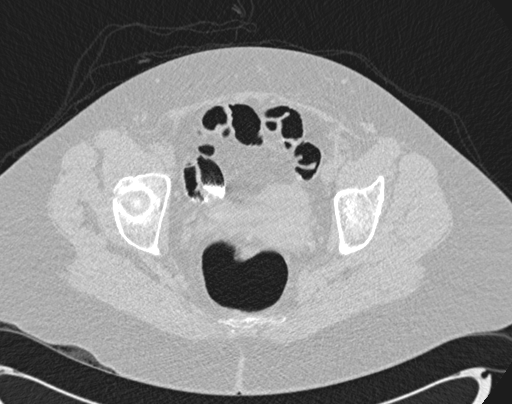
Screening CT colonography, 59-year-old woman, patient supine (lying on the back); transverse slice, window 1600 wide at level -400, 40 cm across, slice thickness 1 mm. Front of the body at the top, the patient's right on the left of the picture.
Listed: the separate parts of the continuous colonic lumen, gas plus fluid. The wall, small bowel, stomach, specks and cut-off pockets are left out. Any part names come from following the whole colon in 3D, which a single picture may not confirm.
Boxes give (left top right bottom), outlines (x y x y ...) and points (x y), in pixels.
Level: about 12 cm below the top of the iliac crests. Colon lumen: one piece.
1. Rectum, near the midline: (203 243 287 310); 3.9 cm wide; filled with gas.